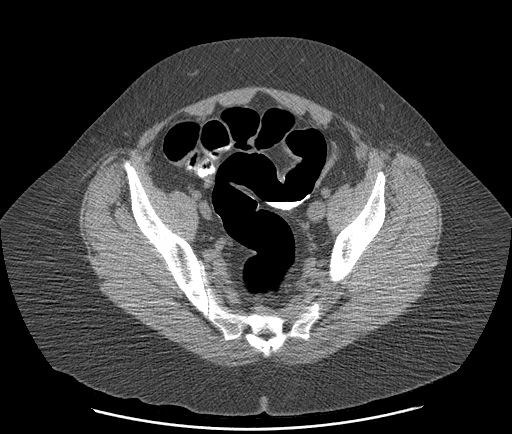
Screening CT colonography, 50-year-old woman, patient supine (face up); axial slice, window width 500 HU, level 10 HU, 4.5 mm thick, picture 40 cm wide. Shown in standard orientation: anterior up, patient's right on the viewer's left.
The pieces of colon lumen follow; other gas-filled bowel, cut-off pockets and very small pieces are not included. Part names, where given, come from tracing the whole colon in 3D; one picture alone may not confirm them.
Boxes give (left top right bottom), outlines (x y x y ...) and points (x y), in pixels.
Height: about 8 cm below the iliac crests. The open lumen of the colon shows in one place.
Sigmoid colon near the rectum, near the midline, at outline (309 130 320 134 325 153 313 186 300 203 288 208 274 206 244 183 225 180 256 203 255 213 261 210 280 218 292 237 292 261 276 281 254 288 246 268 258 252 230 235 213 202 219 169 235 154 260 154 271 163 276 180 284 185 286 177 305 159 290 147 287 138 293 132): 3.2 cm wide, a little fluid, tagged (820 HU), up to 8 mm deep, fluid at (268 199 302 208).